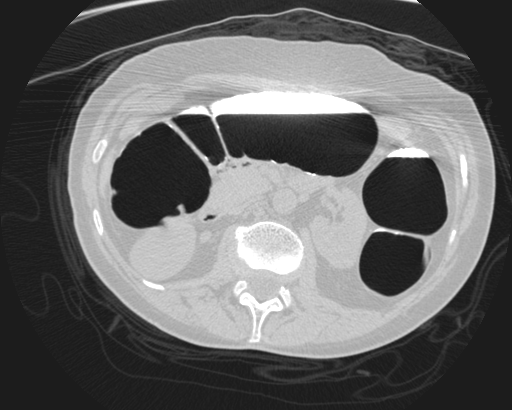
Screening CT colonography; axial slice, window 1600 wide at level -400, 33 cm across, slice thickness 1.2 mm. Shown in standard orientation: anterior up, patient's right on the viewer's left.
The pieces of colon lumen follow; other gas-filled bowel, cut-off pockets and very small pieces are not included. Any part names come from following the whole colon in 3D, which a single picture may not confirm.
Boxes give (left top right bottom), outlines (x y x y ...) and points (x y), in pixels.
Patient prone (lying on the front): fluid settles along the anterior wall.
Level: about 8 cm above the top of the iliac crests. Colon lumen: 4 pieces.
1. Colon, on the patient's right: (111 124 210 227); 5.0 cm wide; filled with gas.
2. Colon, across the midline: (173 92 377 175); 5.0 cm wide; fluid fills about 30%, contrast-tagged, about 1590 HU, up to 19 mm deep, fluid at (180 92 368 120).
3. Colon, on the patient's left: (360 232 423 295); 3.8 cm wide; no fluid.
4. Colon, on the patient's left: (363 148 446 234); 4.8 cm wide; fluid fills about 5%, tagged bright, near 2210 HU, up to 8 mm deep, fluid at (388 148 428 159).